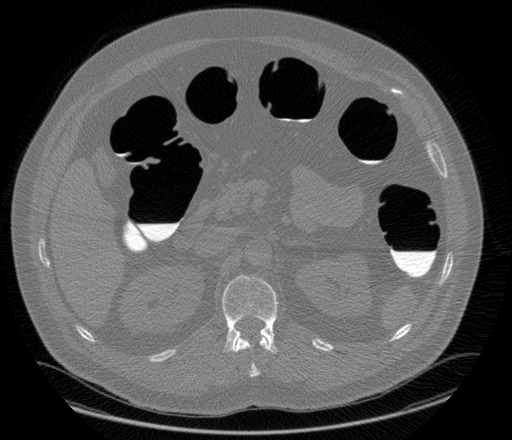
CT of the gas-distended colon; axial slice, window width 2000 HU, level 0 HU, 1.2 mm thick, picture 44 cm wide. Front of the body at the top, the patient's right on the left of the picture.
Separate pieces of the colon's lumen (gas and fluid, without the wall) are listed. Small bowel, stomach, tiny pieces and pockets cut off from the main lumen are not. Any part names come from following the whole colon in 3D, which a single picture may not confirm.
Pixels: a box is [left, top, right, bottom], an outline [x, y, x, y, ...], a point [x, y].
Position: supine, as the fluid layers on the back side.
Level: about 12 cm above the iliac crests. 5 separate pieces of colon lumen.
Colonic loop, on the patient's right, at outline [150, 96, 166, 99, 175, 112, 171, 130, 177, 133, 161, 144, 166, 146, 179, 138, 178, 146, 190, 144, 199, 154, 201, 175, 175, 231, 135, 252, 127, 247, 129, 206, 134, 194, 131, 172, 137, 166, 147, 170, 161, 159, 150, 155, 127, 160, 132, 152, 115, 151, 110, 137, 118, 119, 135, 103]: 4.8 cm wide, 15% of it is fluid, tagged bright, near 900 HU, up to 30 mm deep, fluid at [127, 218, 179, 252]. Colonic loop, on the patient's right, at [186, 67, 236, 123]: 4.0 cm wide, filled with gas. Colonic loop, on the patient's left, at [259, 58, 324, 118]: 4.2 cm wide, gas-filled; some tagged residue lies along the wall. Colonic loop, on the patient's left, at [338, 98, 396, 159]: 4.4 cm wide, gas-filled; some tagged residue lies along the wall. Colonic loop, on the patient's left, at [378, 185, 439, 276]: 4.0 cm wide, fluid fills about 25%, contrast-tagged, about 950 HU, up to 24 mm deep, fluid at [392, 249, 435, 276].